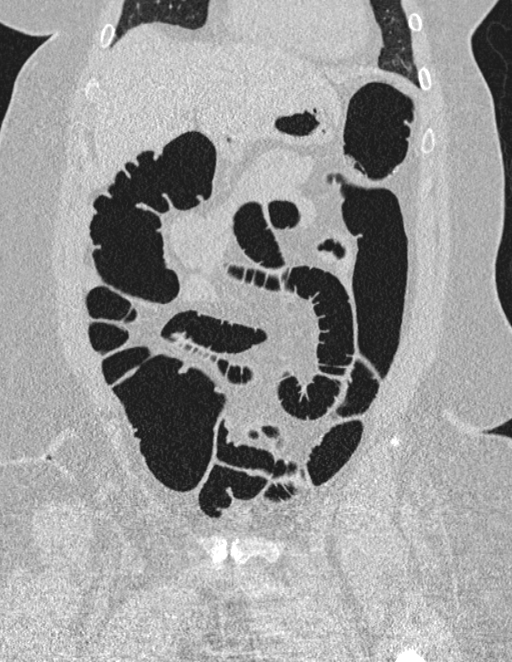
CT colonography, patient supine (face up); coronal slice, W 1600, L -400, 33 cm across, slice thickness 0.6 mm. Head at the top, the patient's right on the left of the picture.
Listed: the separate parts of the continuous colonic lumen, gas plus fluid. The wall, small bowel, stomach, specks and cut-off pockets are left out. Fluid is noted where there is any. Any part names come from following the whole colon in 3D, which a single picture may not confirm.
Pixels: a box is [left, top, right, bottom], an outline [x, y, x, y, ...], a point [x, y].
Colon lumen: 4 pieces.
1. Colon, on the patient's right: outline [187, 132, 202, 134, 214, 148, 209, 196, 204, 199, 197, 194, 196, 205, 178, 209, 163, 191, 160, 195, 167, 203, 165, 211, 143, 201, 134, 205, 158, 217, 160, 225, 154, 230, 161, 236, 164, 268, 176, 276, 177, 293, 162, 303, 105, 282, 93, 257, 94, 251, 102, 246, 94, 244, 90, 226, 98, 213, 94, 202, 99, 196, 113, 196, 109, 190, 118, 173, 121, 171, 131, 179, 127, 163, 138, 167, 137, 157, 144, 152, 152, 152, 156, 161, 168, 143]; 4.0 cm wide.
2. Colon, on the patient's right: outline [137, 347, 146, 348, 149, 354, 142, 363, 157, 355, 177, 359, 181, 362, 178, 374, 196, 369, 213, 383, 213, 391, 223, 396, 212, 427, 210, 458, 190, 489, 173, 489, 156, 478, 141, 451, 142, 440, 135, 436, 138, 428, 133, 426, 125, 404, 113, 390, 140, 366, 128, 368, 111, 383, 105, 378, 104, 359]; 5.1 cm wide.
3. Colon, on the patient's left: [342, 185, 406, 377]; 3.3 cm wide.
4. Colon, on the patient's left: [344, 83, 412, 177]; 3.8 cm wide.